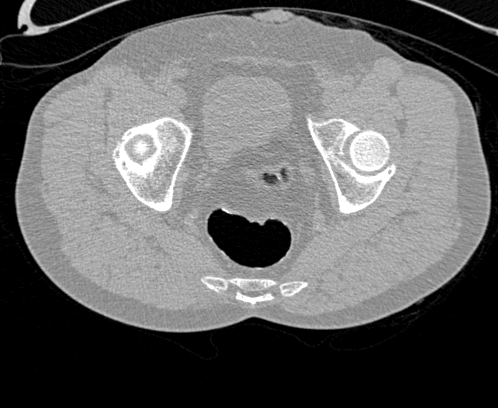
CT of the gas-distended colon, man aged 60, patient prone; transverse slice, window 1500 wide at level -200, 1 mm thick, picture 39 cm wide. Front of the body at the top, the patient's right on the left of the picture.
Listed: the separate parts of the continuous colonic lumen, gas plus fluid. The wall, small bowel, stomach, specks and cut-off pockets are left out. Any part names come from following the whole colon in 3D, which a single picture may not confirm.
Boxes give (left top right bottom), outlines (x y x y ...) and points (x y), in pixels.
Level: about 12 cm below the top of the iliac crests. Colon lumen: one piece.
1. Rectum, across the midline: (208 210 290 266); 3.3 cm wide; gas-filled; some tagged residue lies along the wall.